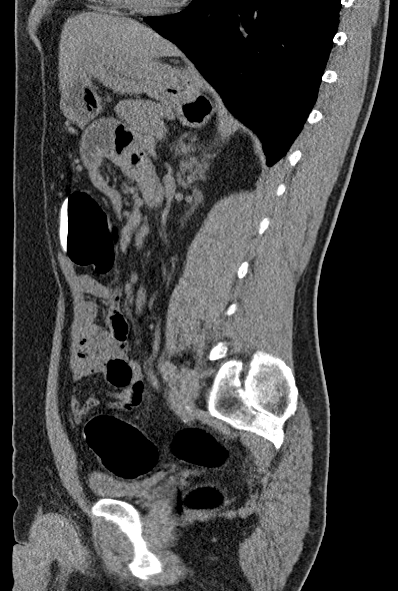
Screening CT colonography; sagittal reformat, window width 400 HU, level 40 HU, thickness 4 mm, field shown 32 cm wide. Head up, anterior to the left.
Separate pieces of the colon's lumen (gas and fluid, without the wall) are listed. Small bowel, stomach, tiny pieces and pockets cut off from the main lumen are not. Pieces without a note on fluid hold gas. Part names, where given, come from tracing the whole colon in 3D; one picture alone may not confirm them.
Positions are pixels; a box gives two corners and an outline is an SVG path.
The fluid lies against the front wall of the bowel, so the patient is prone (lying on the front).
The plane lies 3 cm left of the midline. 4 separate pieces of colon lumen.
| Part | Place | Width | Content |
| --- | --- | --- | --- |
| transverse colon | x1=60 y1=193 x2=112 y2=273 | 3.6 cm | fluid fills about 10%, tagged (580 HU), up to 7 mm deep, fluid at x1=60 y1=202 x2=68 y2=253 |
| sigmoid colon | x1=86 y1=416 x2=156 y2=476 | 3.6 cm | gas |
| upper rectum or lowest sigmoid colon | x1=174 y1=431 x2=218 y2=464 | 2.3 cm | gas |
| rectum | x1=191 y1=491 x2=213 y2=504 | 0.9 cm | gas |